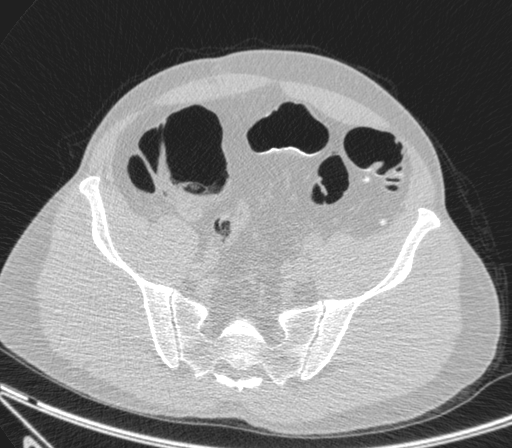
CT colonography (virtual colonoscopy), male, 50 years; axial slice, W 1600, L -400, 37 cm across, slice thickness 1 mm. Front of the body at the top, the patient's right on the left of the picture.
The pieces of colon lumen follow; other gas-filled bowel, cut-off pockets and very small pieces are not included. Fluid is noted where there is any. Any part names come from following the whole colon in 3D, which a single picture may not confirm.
In pixels: boxes by their left, top, right and bottom edges, outlines as x,y pairs in turn, points as (x, y).
The fluid lies against the back wall of the bowel, so the patient is supine.
Level: about 7 cm below the top of the iliac crests. The open lumen of the colon shows in 4 places.
1. Cecum-ascending junction, on the patient's right: outline (136,156,141,160,149,175,153,185,153,190,151,192,146,189,138,187,131,179,128,166,130,159); 1.3 cm wide.
2. Cecum, on the patient's right: outline (192,106,215,115,221,128,219,146,230,178,222,192,202,203,190,202,163,183,165,177,172,179,173,175,162,135,155,171,139,146,145,133,163,129,172,114); 4.1 cm wide; a trace of fluid.
3. Sigmoid colon, near the midline: (l=248, t=103, r=327, b=155); 3.2 cm wide; fluid fills about 5%, contrast-tagged, about 320 HU, fluid at (l=265, t=146, r=307, b=155).
4. Sigmoid colon, on the patient's left: (l=344, t=128, r=401, b=173); 2.6 cm wide.
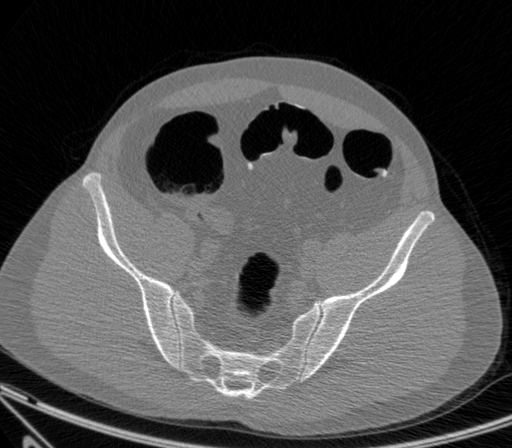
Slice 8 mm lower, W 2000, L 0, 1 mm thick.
The open lumen of the colon shows in 4 places.
1. Cecum, on the patient's right: (l=147, t=112, r=224, b=206); 4.7 cm wide; almost all gas.
2. Sigmoid colon near the rectum, near the midline: outline (260,253,264,254,264,256,275,264,272,266,276,268,276,271,274,272,272,286,265,291,268,296,264,297,267,301,257,299,258,302,262,302,257,305,261,305,258,308,250,308,242,300,245,298,241,297,246,295,242,294,244,290,242,289,243,286,240,278,244,274,243,270,250,262,249,260,252,259,249,258,256,257,256,254); 2.2 cm wide.
3. Sigmoid colon, near the midline: outline (282,103,309,112,330,132,332,145,325,154,317,157,298,154,294,150,298,131,294,128,290,130,285,124,280,132,282,142,275,148,259,153,254,159,244,155,241,139,249,125,261,113,268,111,270,106,278,110); 2.4 cm wide; gas-filled; some tagged residue lies along the wall.
4. Sigmoid colon, on the patient's left: (l=343, t=130, r=390, b=176); 2.8 cm wide.
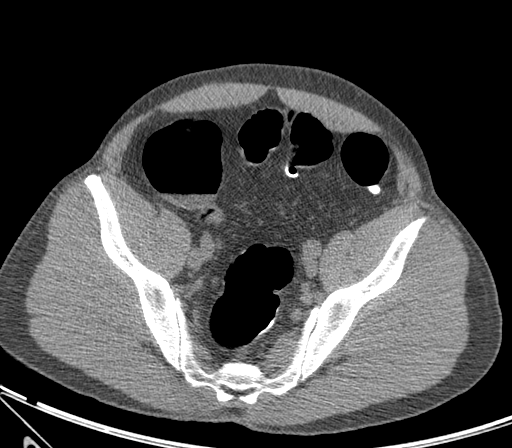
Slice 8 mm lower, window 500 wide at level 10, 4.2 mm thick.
The open lumen of the colon shows in 5 places.
1. Cecum, on the patient's right: (l=144, t=122, r=220, b=211); 4.9 cm wide; almost all gas.
2. Sigmoid colon near the rectum, near the midline: outline (257,245,287,253,290,276,283,285,270,290,278,301,264,327,241,343,221,341,212,322,215,307,226,293,230,268); 3.7 cm wide; gas, with bright residue at its wall.
3. Sigmoid colon, near the midline: (l=240, t=111, r=281, b=161); 2.3 cm wide.
4. Sigmoid colon, on the patient's left: (l=291, t=113, r=330, b=163); 2.0 cm wide.
5. Sigmoid colon, on the patient's left: (l=342, t=134, r=387, b=184); 3.1 cm wide.